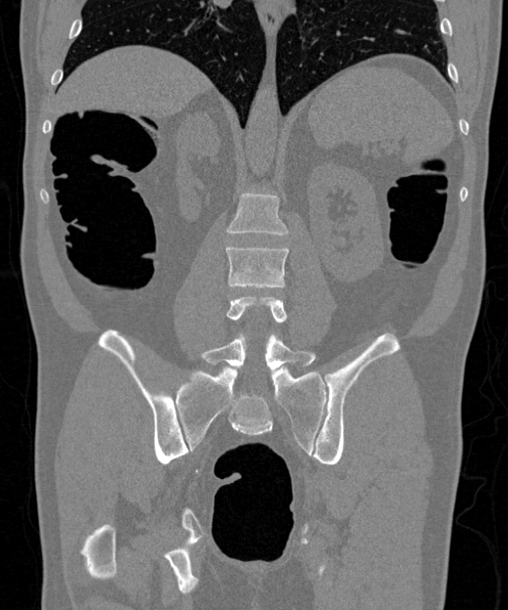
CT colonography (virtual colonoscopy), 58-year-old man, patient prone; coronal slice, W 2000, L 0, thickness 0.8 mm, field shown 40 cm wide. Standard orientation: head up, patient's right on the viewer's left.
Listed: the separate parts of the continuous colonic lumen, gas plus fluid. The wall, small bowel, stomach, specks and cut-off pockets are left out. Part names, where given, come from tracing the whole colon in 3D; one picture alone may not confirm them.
In pixels: boxes by their left, top, right and bottom edges, outlines as x,y pairs in turn, points as (x, y).
Colon lumen: 4 pieces.
| Part | Side | Place | Width | Content |
| --- | --- | --- | --- | --- |
| hepatic flexure running into the ascending colon | on the patient's right | (l=51, t=111, r=155, b=289) | 5.1 cm | gas only |
| rectum | near the midline | (l=212, t=443, r=292, b=560) | 6.0 cm | gas-filled, no fluid |
| descending colon | on the patient's left | (l=388, t=175, r=446, b=262) | 3.9 cm | gas only |
| descending colon | on the patient's left | (l=424, t=160, r=444, b=170) | 0.8 cm | no fluid |